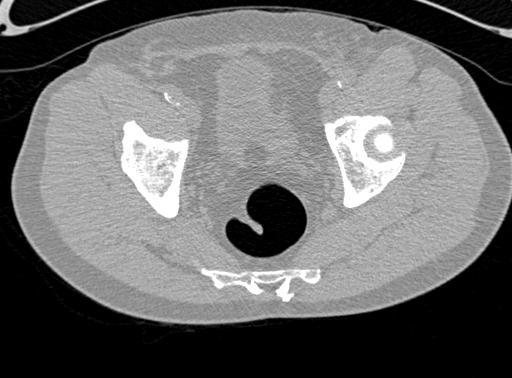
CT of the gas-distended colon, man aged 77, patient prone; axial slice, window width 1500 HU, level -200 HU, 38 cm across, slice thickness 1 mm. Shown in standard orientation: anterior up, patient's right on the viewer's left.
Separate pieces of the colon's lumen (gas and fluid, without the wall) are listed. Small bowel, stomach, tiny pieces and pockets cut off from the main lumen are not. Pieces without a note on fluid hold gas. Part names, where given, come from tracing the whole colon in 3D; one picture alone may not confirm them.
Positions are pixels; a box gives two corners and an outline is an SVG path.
Height: about 12 cm below the top of the iliac crests. Colon lumen: one piece.
1. Loop of colon, near the midline: outline M269 185L281 187L296 197L304 210L305 225L301 235L280 252L267 256L252 255L234 245L226 227L231 220H237L262 235L264 228L248 213L247 205L253 192Z; 3.3 cm wide.